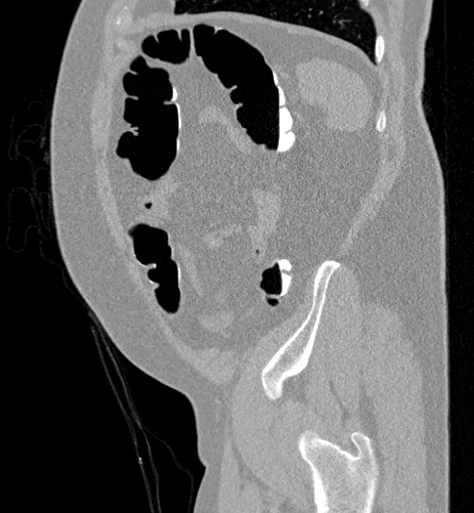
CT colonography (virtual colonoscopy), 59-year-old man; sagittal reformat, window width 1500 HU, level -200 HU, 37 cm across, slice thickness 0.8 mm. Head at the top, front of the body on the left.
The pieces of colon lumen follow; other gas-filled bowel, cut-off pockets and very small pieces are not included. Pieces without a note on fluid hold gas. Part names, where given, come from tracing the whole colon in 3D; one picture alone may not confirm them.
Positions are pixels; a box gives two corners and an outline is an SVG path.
The fluid lies against the back wall of the bowel, so the patient is supine (face up).
The plane lies 13 cm left of the midline. The open lumen of the colon shows in 5 places.
1. Transverse colon near the splenic flexure: x1=117 y1=56 x2=177 y2=179; 3.4 cm wide; a little fluid, tagged (770 HU), up to 5 mm deep, fluid at x1=170 y1=88 x2=176 y2=99.
2. Sigmoid colon: outline M139 224L166 233V244L170 249L169 257L176 266L179 292L174 311L165 309L159 303L155 290L160 284L151 280L148 275L149 270L156 268L157 264L143 263L137 258L131 232Z; 2.5 cm wide; gas, with bright residue at its wall.
3. Splenic flexure: x1=142 y1=30 x2=189 y2=62; 1.9 cm wide.
4. Descending colon running into the splenic flexure: outline M198 25L213 28V35L226 31L260 53L276 76L283 92L282 105L292 121L289 131L294 139L288 147L279 150L264 142L257 143L242 126L237 111L243 103L231 98V92L238 86L226 87L196 52L194 28Z; 3.4 cm wide; fluid fills about 10%, contrast-tagged, about 980 HU, up to 16 mm deep, fluid at x1=275 y1=85 x2=294 y2=150.
5. Sigmoid-descending junction: x1=261 y1=260 x2=291 y2=294; 2.0 cm wide; fluid fills about 45%, tagged (920 HU), up to 12 mm deep, fluid at x1=277 y1=260 x2=291 y2=294.